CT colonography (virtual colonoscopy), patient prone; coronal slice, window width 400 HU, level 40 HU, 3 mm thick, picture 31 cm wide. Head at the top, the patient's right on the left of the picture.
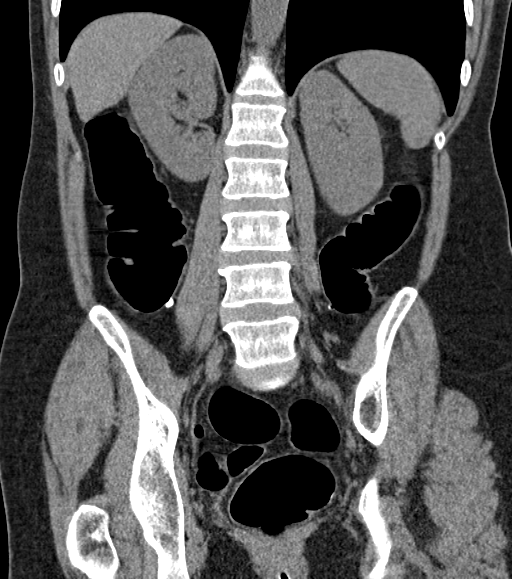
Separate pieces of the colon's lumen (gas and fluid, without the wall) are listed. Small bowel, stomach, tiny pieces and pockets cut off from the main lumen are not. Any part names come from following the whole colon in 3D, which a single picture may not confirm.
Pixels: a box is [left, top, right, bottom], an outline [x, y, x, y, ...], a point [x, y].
5 separate pieces of colon lumen.
| Part | Side | Place | Width | Content |
| --- | --- | --- | --- | --- |
| ascending colon near the cecum | on the patient's right | outline [106, 117, 122, 119, 137, 139, 151, 165, 153, 179, 165, 192, 164, 203, 178, 213, 178, 224, 183, 228, 169, 242, 171, 248, 182, 248, 185, 253, 175, 284, 166, 300, 149, 310, 132, 305, 110, 273, 113, 260, 124, 268, 138, 263, 134, 254, 112, 254, 110, 236, 136, 235, 143, 228, 111, 229, 108, 218, 120, 205, 114, 201, 105, 203, 97, 191, 91, 139, 86, 129, 88, 123] | 3.4 cm | no fluid |
| rectosigmoid region | near the midline | [210, 390, 277, 441] | 2.8 cm | filled with gas |
| rectum | - | [231, 457, 332, 527] | 3.7 cm | filled with gas |
| sigmoid colon | on the patient's left | [291, 402, 336, 447] | 2.3 cm | filled with gas |
| descending colon | on the patient's left | outline [397, 188, 409, 189, 415, 196, 415, 214, 409, 230, 393, 250, 371, 266, 349, 267, 364, 278, 361, 283, 366, 286, 366, 300, 357, 309, 339, 309, 324, 284, 321, 253, 332, 240, 346, 239, 349, 226, 363, 226, 365, 215, 376, 217, 377, 206, 386, 202, 395, 204, 392, 196] | 2.4 cm | gas only |